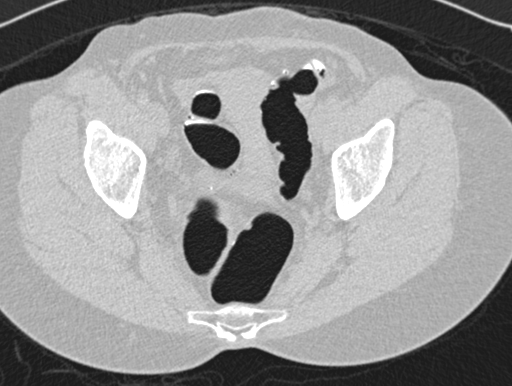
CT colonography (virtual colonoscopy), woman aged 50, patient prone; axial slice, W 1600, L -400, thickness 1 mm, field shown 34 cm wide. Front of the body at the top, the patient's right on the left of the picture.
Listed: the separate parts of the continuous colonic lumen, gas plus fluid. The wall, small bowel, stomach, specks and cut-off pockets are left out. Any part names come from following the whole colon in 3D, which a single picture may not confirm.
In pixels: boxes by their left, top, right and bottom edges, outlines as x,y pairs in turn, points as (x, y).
Height: about 10 cm below the iliac crests. Colon lumen: 5 pieces.
1. Rectum: (l=184, t=202, r=225, b=273); 2.7 cm wide; no fluid.
2. Sigmoid colon, on the patient's right: (l=185, t=125, r=239, b=167); 2.4 cm wide; gas-filled; some tagged residue lies along the wall.
3. Sigmoid colon, on the patient's right: (l=192, t=94, r=219, b=118); 1.5 cm wide; gas-filled; some tagged residue lies along the wall.
4. Rectum near the sigmoid colon, near the midline: outline (264,214,280,217,292,231,291,247,269,289,255,302,216,301,212,286,230,251,239,235,250,230,253,221); 3.4 cm wide; gas only.
5. Sigmoid colon, near the midline: outline (313,60,324,66,322,74,320,69,311,70,316,80,313,90,309,93,292,92,293,104,306,125,310,161,296,193,286,198,281,192,285,181,279,170,285,154,277,148,281,142,273,142,267,135,261,105,270,91,280,86,281,80,290,80); 2.5 cm wide; fluid fills about 5%, tagged (840 HU), up to 8 mm deep, fluid at (l=303, t=60, r=324, b=71).